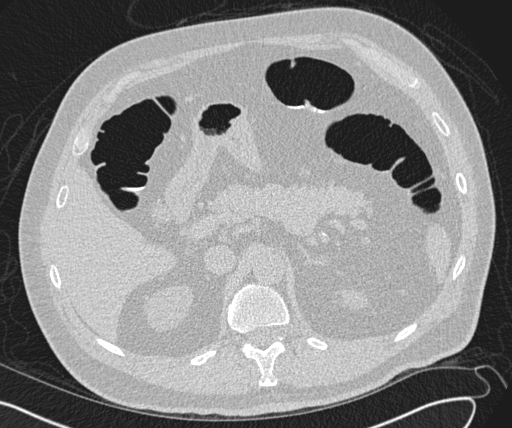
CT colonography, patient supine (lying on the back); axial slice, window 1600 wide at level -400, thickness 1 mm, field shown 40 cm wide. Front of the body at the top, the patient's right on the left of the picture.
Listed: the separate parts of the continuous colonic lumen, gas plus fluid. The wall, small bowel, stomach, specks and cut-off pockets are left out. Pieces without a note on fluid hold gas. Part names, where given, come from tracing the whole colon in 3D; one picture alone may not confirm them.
Pixels: a box is [left, top, right, bottom], an outline [x, y, x, y, ...], a point [x, y].
Level: about 15 cm above the iliac crests. Colon lumen: 6 pieces.
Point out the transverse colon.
Transverse colon running into the hepatic flexure, on the patient's right, [157, 97, 174, 113], 0.8 cm wide; on the patient's left, [266, 57, 353, 112], 3.8 cm wide, under 5% fluid, tagged bright, near 360 HU, fluid at [296, 104, 324, 112]; splenic flexure running into the transverse colon, on the patient's left, outline [357, 114, 381, 116, 389, 121, 389, 127, 399, 126, 422, 151, 431, 173, 404, 187, 392, 173, 406, 158, 404, 155, 388, 169, 381, 170, 373, 167, 372, 162, 345, 158, 328, 146, 327, 130, 334, 123], 3.7 cm wide.
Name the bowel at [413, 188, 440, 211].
Splenic flexure, 1.5 cm wide.
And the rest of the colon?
Hepatic flexure, on the patient's right, outline [144, 100, 152, 100, 170, 124, 143, 163, 148, 170, 135, 172, 146, 177, 145, 183, 119, 188, 137, 197, 134, 206, 121, 209, 98, 181, 97, 171, 106, 162, 95, 164, 91, 153, 99, 140, 98, 133, 105, 132, 101, 128, 103, 123], 4.1 cm wide, gas-filled; some tagged residue lies along the wall.
Splenic flexure, on the patient's left, [413, 178, 433, 191], 0.4 cm wide.